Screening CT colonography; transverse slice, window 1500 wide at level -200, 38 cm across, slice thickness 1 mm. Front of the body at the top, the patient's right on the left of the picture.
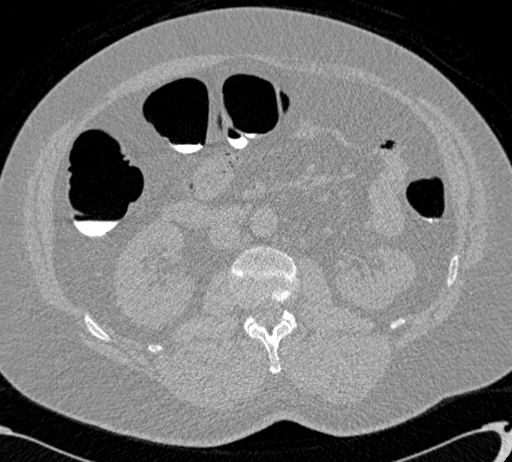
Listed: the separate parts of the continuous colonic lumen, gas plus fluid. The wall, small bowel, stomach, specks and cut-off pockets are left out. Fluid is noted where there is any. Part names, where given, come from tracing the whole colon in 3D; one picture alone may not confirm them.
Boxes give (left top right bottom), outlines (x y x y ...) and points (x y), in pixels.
The fluid lies against the posterior wall of the bowel, so the patient is supine (lying on the back).
Level: about 10 cm above the iliac crests. 5 separate pieces of colon lumen.
1. Ascending colon, on the patient's right: (69 130 142 235); 4.7 cm wide; 10% of it is fluid, tagged (1150 HU), up to 13 mm deep, fluid at (75 219 116 235).
2. Transverse colon, on the patient's right: (143 78 207 152); 4.3 cm wide; 5% of it is fluid, tagged bright, near 1650 HU, up to 8 mm deep, fluid at (173 142 201 152).
3. Transverse colon, near the midline: (223 75 277 148); 3.6 cm wide; about 10% fluid, tagged (1030 HU), fluid at (229 131 259 148).
4. Transverse colon, near the midline: (280 92 288 110); 0.4 cm wide.
5. Descending colon, on the patient's left: (407 178 443 216); 2.5 cm wide.